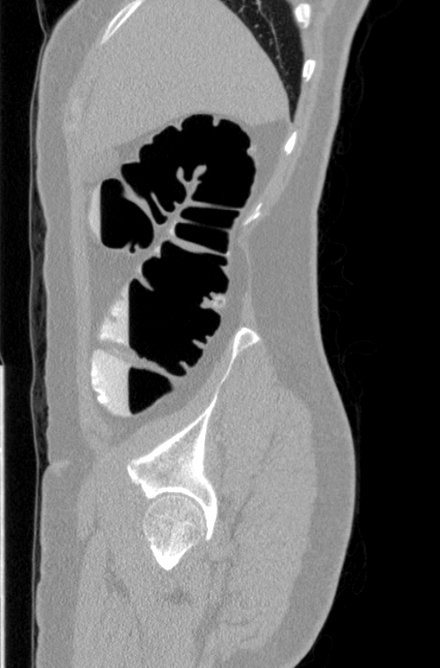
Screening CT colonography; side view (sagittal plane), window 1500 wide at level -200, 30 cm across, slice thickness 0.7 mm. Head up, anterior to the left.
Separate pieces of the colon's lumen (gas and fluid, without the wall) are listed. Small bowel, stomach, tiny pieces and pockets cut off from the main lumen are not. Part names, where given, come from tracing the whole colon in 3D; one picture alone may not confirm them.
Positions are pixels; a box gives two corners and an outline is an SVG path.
The fluid lies against the front wall of the bowel, so the patient is prone (face down).
The plane lies 10 cm right of the midline. The open lumen of the colon shows in 5 places.
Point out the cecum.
x1=90 y1=365 x2=170 y2=414, 3.3 cm wide, 60% of it is fluid, contrast-tagged, about 310 HU, up to 28 mm deep, fluid at x1=90 y1=365 x2=130 y2=414.
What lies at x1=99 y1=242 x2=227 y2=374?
Ascending colon near the cecum, 4.7 cm wide, about 15% fluid, tagged (260 HU), up to 22 mm deep, fluid at x1=154 y1=244 x2=162 y2=253, x1=135 y1=263 x2=143 y2=275 and x1=99 y1=284 x2=130 y2=348.
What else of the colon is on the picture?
Transverse colon, x1=88 y1=179 x2=152 y2=251, 3.4 cm wide, fluid fills about 20%, about 170 HU, up to 11 mm deep, fluid at x1=88 y1=185 x2=104 y2=245.
Hepatic flexure running into the ascending colon, outline M193 115L211 116L213 127L221 120L229 121L247 136L245 152L254 168L249 192L241 207L194 200L192 197L202 182L199 177L207 165H196L188 181L179 165L175 177L185 192L181 202L174 200L173 209L166 210L155 192H149L165 217L159 223L147 199L127 182L122 167L140 163L141 149L153 144L156 135L168 127L182 131V123Z, 3.1 cm wide, gas-filled, no fluid.
Ascending colon, outline M188 208L238 212L229 227L215 228L226 233L227 242L224 252L177 235L168 234V227L172 223L199 224L181 215L182 211Z, 1.5 cm wide, fluid fills about 5%, up to 6 mm deep, fluid at x1=168 y1=223 x2=176 y2=235.